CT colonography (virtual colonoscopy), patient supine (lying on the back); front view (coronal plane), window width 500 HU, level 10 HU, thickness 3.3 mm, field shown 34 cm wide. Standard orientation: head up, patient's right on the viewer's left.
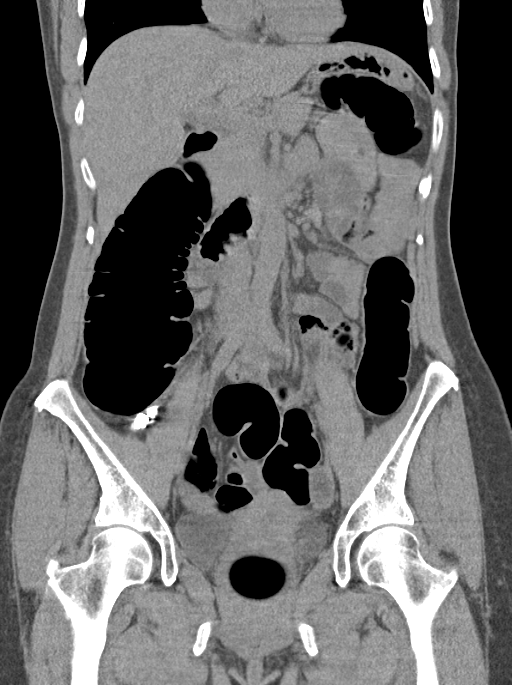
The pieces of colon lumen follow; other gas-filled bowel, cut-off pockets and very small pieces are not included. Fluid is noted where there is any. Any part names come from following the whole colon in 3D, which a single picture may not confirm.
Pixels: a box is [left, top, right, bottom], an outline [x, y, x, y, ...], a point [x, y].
6 separate pieces of colon lumen.
1. Ascending colon near the cecum, on the patient's right: outline [191, 168, 206, 184, 209, 206, 206, 218, 195, 216, 202, 226, 192, 230, 197, 240, 183, 245, 187, 254, 175, 255, 185, 266, 170, 268, 182, 274, 171, 283, 185, 285, 173, 292, 187, 291, 191, 309, 167, 317, 187, 323, 190, 339, 174, 362, 161, 365, 172, 375, 144, 406, 119, 411, 97, 405, 85, 389, 92, 363, 85, 331, 93, 321, 86, 319, 90, 299, 108, 295, 89, 292, 95, 273, 113, 272, 96, 268, 104, 244, 113, 229, 126, 233, 116, 220, 151, 178, 172, 169, 195, 184]; 5.5 cm wide.
2. Sigmoid colon, near the midline: [215, 384, 278, 458]; 2.5 cm wide.
3. Rectum, near the midline: [233, 560, 280, 594]; 2.1 cm wide.
4. Sigmoid colon, near the midline: outline [290, 411, 304, 414, 310, 425, 308, 435, 318, 450, 318, 458, 312, 465, 304, 464, 301, 460, 294, 461, 291, 465, 294, 471, 304, 471, 306, 474, 305, 502, 295, 500, 281, 486, 269, 483, 263, 471, 268, 457, 276, 448, 286, 449, 290, 446, 290, 442, 282, 436, 286, 414]; 1.9 cm wide.
5. Descending colon running into the splenic flexure, on the patient's left: outline [343, 77, 354, 81, 374, 79, 404, 96, 410, 104, 411, 114, 406, 120, 413, 122, 414, 142, 395, 152, 386, 151, 376, 138, 382, 131, 379, 128, 373, 130, 368, 125, 365, 113, 357, 113, 340, 95, 336, 97, 336, 106, 332, 106, 327, 101, 326, 84]; 2.8 cm wide.
6. Descending colon near the sigmoid colon, on the patient's left: [357, 259, 412, 412]; 2.8 cm wide.